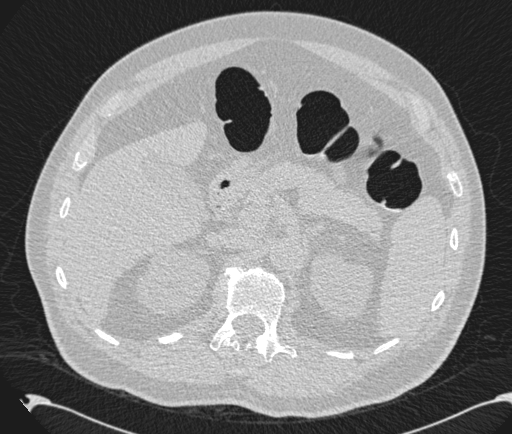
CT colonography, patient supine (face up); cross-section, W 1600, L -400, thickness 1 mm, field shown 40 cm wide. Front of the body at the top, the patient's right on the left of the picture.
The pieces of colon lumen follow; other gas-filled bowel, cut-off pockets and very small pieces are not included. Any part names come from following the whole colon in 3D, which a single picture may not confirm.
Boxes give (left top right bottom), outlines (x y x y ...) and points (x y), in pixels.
Level: about 11 cm above the iliac crests. Colon lumen: 4 pieces.
1. Transverse colon, near the midline: (216 67 270 151); 3.4 cm wide; gas only.
2. Transverse colon near the left colic (splenic) flexure, on the patient's left: (297 91 348 153); 3.3 cm wide; filled with gas.
3. Left colic (splenic) flexure running into the transverse colon, on the patient's left: outline (349 128 352 128 357 134 357 145 355 149 346 157 340 159 341 158 339 157 335 160 330 159 325 152); 1.5 cm wide; filled with gas.
4. Descending colon near the left colic (splenic) flexure, on the patient's left: (367 151 421 211); 3.0 cm wide; gas-filled, no fluid.
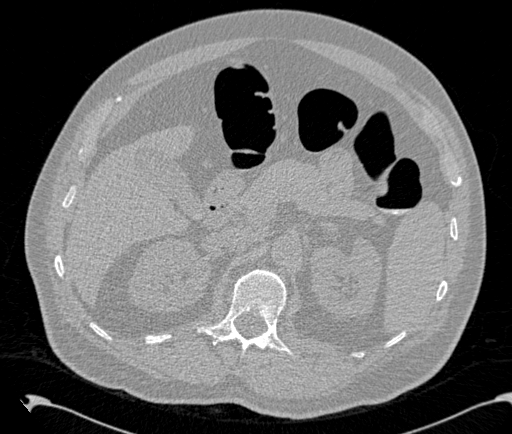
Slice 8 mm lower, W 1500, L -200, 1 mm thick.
5 separate pieces of colon lumen.
1. Transverse colon, near the midline: (215 65 274 153); 3.7 cm wide; gas-filled, no fluid.
2. Transverse colon, near the midline: (232 153 264 167); 1.1 cm wide; gas only.
3. Transverse colon near the left colic (splenic) flexure, on the patient's left: (298 89 357 150); 3.3 cm wide; filled with gas.
4. Descending colon, on the patient's left: (354 113 395 177); 2.9 cm wide; gas-filled, no fluid.
5. Descending colon, on the patient's left: (377 159 421 213); 2.5 cm wide; 10% of it is fluid, tagged (230 HU), up to 5 mm deep, fluid at (381 207 409 213).
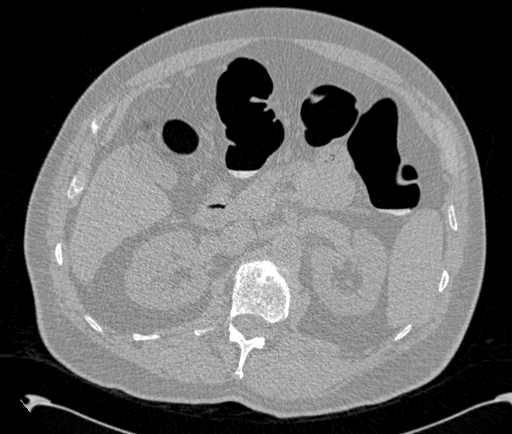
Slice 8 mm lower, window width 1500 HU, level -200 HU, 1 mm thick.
The open lumen of the colon shows in 5 places.
1. Transverse colon, on the patient's right: (163 120 197 153); 2.3 cm wide; gas-filled, no fluid.
2. Transverse colon, near the midline: (216 58 283 177); 3.4 cm wide; under 5% fluid, contrast-tagged, about 300 HU, up to 7 mm deep, fluid at (229 169 256 177).
3. Transverse colon, on the patient's left: (301 85 357 146); 3.1 cm wide; gas-filled, no fluid.
4. Descending colon, on the patient's left: outline (387 98 395 105 397 117 395 147 399 162 395 183 399 186 416 184 419 192 416 204 403 214 380 211 372 203 348 149 348 139 361 116); 3.7 cm wide; a little fluid, tagged (270 HU), up to 5 mm deep, fluid at (383 208 410 214).
5. Descending colon, on the patient's left: (402 166 417 179); 1.0 cm wide; filled with gas.